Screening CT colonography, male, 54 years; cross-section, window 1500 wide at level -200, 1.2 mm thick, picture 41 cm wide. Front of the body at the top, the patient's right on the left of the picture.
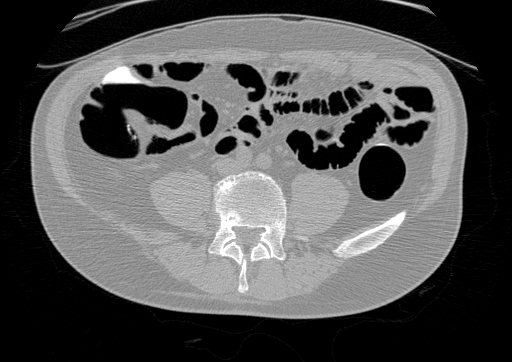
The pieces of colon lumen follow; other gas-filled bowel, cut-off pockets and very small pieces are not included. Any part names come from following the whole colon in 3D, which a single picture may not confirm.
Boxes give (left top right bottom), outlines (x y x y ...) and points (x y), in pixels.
The fluid lies against the front wall of the bowel, so the patient is prone.
Height: at the iliac crests. 2 separate pieces of colon lumen.
Cecum near the ascending colon, on the patient's right, at outline (122 66 129 68 145 86 171 88 186 98 182 122 174 128 149 119 135 108 120 109 129 139 135 143 137 140 137 151 129 157 95 150 84 140 80 125 85 118 82 113 85 105 100 110 104 107 91 92 108 72): 3.4 cm wide, about 10% fluid, tagged (820 HU), up to 18 mm deep, fluid at (96 66 143 87). Junction of the sigmoid and descending colon, on the patient's left, at (359 146 404 199): 3.6 cm wide, gas-filled, no fluid.